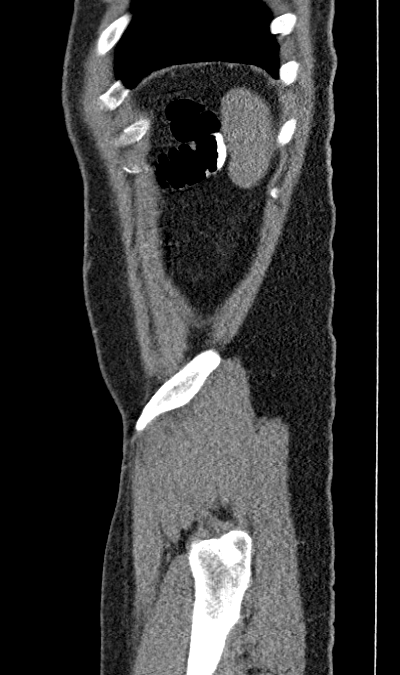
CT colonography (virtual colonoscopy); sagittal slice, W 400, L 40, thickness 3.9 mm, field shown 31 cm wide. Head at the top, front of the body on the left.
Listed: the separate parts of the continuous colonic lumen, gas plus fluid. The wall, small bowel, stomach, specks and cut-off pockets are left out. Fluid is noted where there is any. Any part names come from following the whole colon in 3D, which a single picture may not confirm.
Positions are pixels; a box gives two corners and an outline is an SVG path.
Patient supine (lying on the back): fluid settles along the posterior wall.
The plane lies 13 cm left of the midline. Colon lumen: one piece.
1. Loop of colon: outline M179 100L193 104L199 116L209 114L215 118L217 128L207 134L210 137L213 136L211 134L222 135L226 155L219 168L211 170L206 166L202 176L191 182L187 176L181 175V184L174 185L161 172L162 158L171 164L169 154L172 151L181 155L180 146L183 145L195 153L200 144L191 137L181 140L173 131L172 123L187 117L186 113L173 119L168 115V108Z; 2.2 cm wide; 10% of it is fluid, tagged (510 HU), up to 12 mm deep, fluid at x1=211 y1=134 x2=226 y2=168.